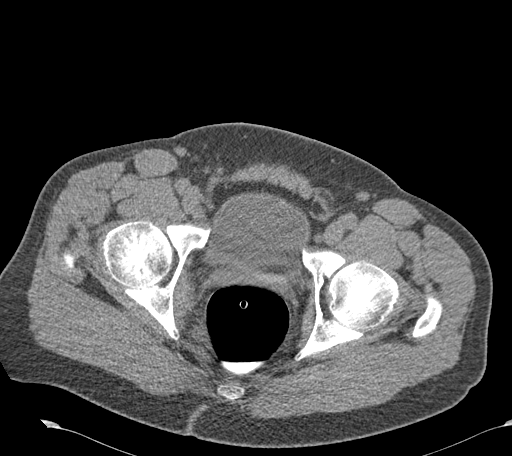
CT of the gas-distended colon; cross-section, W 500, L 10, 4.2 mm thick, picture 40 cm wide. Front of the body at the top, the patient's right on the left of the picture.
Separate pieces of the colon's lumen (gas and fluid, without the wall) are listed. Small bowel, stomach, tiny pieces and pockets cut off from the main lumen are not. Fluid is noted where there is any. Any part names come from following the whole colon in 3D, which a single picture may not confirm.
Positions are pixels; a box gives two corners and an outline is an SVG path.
The fluid lies against the posterior wall of the bowel, so the patient is supine (face up).
The slice lies about 16 cm below the top of the iliac crests. One piece of colon lumen.
1. Colonic loop, near the midline: x1=208 y1=288 x2=287 y2=372; 5.6 cm wide; 10% of it is fluid, tagged bright, near 530 HU, up to 11 mm deep, fluid at x1=222 y1=359 x2=263 y2=372.